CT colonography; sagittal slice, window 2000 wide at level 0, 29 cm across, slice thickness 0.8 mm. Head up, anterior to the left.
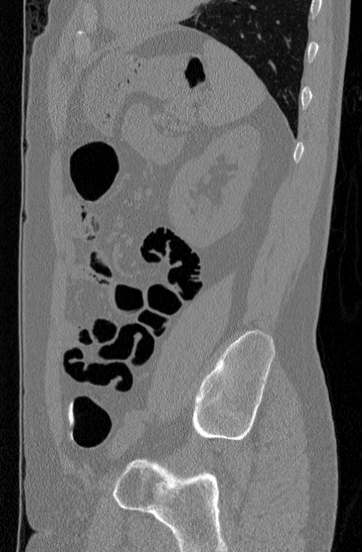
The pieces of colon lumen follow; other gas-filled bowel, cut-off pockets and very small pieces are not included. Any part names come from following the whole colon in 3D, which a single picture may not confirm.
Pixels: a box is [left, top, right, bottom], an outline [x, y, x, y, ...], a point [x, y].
Position: prone (face down), as the fluid layers on the anterior side.
The plane lies 7 cm left of the midline. Colon lumen: 2 pieces.
1. Sigmoid colon: [68, 396, 110, 446]; 3.3 cm wide; 10% of it is fluid, tagged bright, near 660 HU, up to 6 mm deep, fluid at [68, 401, 75, 436].
2. Transverse colon: [70, 142, 118, 200]; 3.7 cm wide; gas-filled, no fluid.